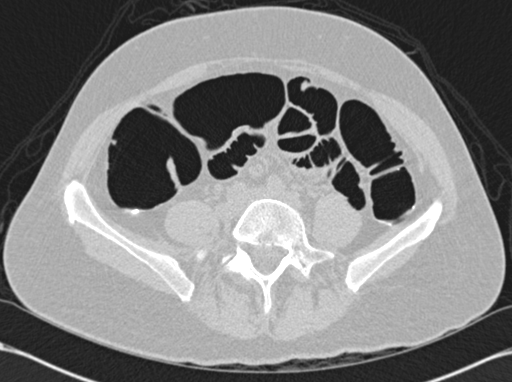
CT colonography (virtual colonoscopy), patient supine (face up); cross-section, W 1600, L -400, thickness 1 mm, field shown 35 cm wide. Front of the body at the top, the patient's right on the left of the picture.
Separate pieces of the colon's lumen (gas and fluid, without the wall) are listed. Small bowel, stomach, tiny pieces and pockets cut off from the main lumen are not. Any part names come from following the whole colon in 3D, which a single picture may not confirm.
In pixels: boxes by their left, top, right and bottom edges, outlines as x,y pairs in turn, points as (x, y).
Height: about 2 cm below the iliac crests. Colon lumen: 4 pieces.
Cecum-ascending junction, on the patient's right, at (l=108, t=108, r=200, b=213): 4.1 cm wide, a little fluid, contrast-tagged, about 330 HU, up to 5 mm deep, fluid at (l=126, t=207, r=142, b=213). Transverse colon, near the midline, at (l=174, t=73, r=284, b=148): 3.9 cm wide, filled with gas. Junction of the sigmoid and descending colon, on the patient's left, at outline (351,100,358,101,374,111,390,137,389,140,394,144,392,150,401,153,397,157,402,162,371,174,381,162,376,161,365,166,350,152,341,133,340,112,343,104): 2.8 cm wide, filled with gas. Junction of the sigmoid and descending colon, on the patient's left, at (l=371, t=167, r=414, b=219): 2.8 cm wide, filled with gas.